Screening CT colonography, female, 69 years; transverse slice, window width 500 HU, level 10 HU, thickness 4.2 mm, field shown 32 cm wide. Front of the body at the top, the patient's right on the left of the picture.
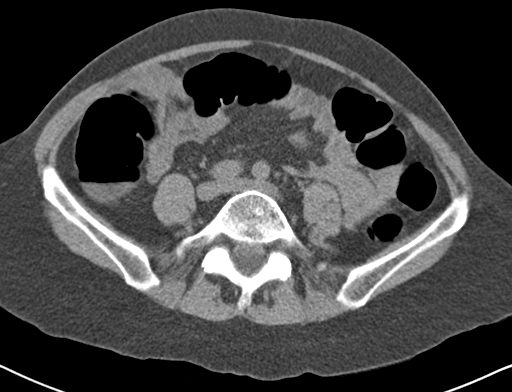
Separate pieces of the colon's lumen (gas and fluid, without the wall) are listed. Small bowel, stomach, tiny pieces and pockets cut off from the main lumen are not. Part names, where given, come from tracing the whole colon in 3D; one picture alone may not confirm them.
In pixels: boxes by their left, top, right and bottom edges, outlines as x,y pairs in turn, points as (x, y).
Patient supine: fluid settles along the posterior wall.
Height: about 2 cm below the iliac crests. 6 separate pieces of colon lumen.
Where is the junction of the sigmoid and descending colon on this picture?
On the patient's left, (l=375, t=218, r=398, b=238), 1.2 cm wide, filled with gas; on the patient's left, (l=398, t=171, r=434, b=208), 1.8 cm wide, filled with gas.
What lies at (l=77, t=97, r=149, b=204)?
Ascending colon near the hepatic flexure, 3.4 cm wide, fluid fills about 20%, not tagged, about 0 HU, up to 22 mm deep, fluid at (l=80, t=170, r=137, b=204).
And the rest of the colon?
Transverse colon, near the midline, outline (223,55,239,55,259,62,267,72,270,69,276,72,277,81,284,75,287,79,285,91,279,95,276,90,269,98,250,102,241,101,238,93,228,102,220,95,217,97,219,104,212,112,200,112,197,99,186,88,186,76,191,70), 2.5 cm wide, filled with gas.
Transverse colon, on the patient's left, outline (342,90,351,90,361,97,372,98,375,104,384,104,390,111,390,116,384,123,366,130,360,139,350,140,347,136,348,130,339,126,333,109,334,98), 2.3 cm wide, no fluid.
Transverse colon, on the patient's left, (l=358, t=131, r=401, b=166), 1.7 cm wide, gas only.